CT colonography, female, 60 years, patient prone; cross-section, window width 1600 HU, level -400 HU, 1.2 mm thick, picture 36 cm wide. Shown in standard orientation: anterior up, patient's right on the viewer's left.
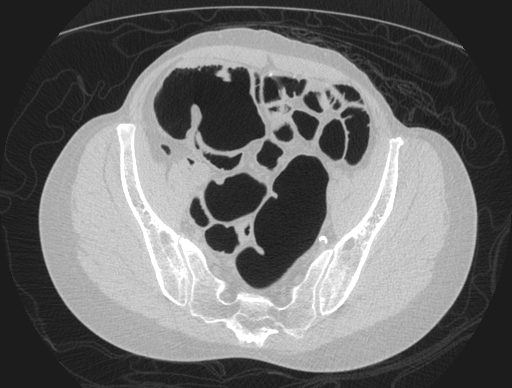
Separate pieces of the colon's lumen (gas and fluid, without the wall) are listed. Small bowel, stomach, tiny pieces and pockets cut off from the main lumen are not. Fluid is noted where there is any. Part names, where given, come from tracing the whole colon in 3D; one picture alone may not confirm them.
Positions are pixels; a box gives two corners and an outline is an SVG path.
Level: about 7 cm below the iliac crests. 3 separate pieces of colon lumen.
1. Loop of colon, on the patient's right: x1=154 y1=66 x2=264 y2=149; 3.9 cm wide.
2. Loop of colon, near the midline: x1=205 y1=174 x2=265 y2=220; 2.7 cm wide.
3. Loop of colon, near the midline: outline M302 155L316 158L326 172L324 217L312 243L278 277L264 286L252 285L241 275L237 258L247 248L261 256L265 254L256 240L255 219L271 197L278 198L273 189L277 177Z; 4.2 cm wide.